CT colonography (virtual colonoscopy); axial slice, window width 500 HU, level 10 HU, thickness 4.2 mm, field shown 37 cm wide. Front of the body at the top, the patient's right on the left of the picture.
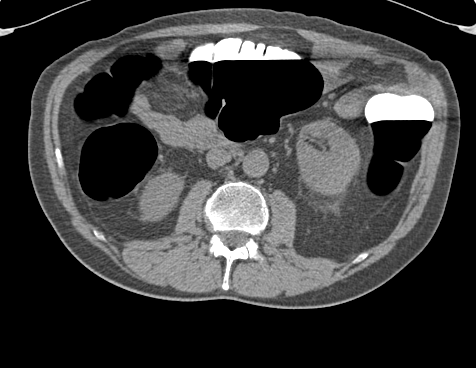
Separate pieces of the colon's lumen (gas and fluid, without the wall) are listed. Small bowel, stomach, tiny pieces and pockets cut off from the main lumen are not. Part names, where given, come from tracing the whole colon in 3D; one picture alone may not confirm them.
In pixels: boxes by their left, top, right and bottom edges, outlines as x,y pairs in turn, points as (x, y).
The fluid lies against the anterior wall of the bowel, so the patient is prone (face down).
The slice lies about 6 cm above the top of the iliac crests. 4 separate pieces of colon lumen.
Colon, on the patient's right, at outline (127,59,141,61,149,71,131,87,123,107,95,115,83,113,78,108,77,101,87,92,90,82,103,75,116,82,113,69,120,61): 2.6 cm wide, gas-filled, no fluid. Colon, on the patient's right, at (l=80, t=124, r=156, b=198): 5.0 cm wide, gas only. Colon, near the midline, at outline (229,38,278,47,299,56,320,76,322,85,317,98,302,108,281,114,273,132,243,140,229,138,219,126,226,98,219,99,213,116,207,109,215,84,215,63,208,66,207,90,195,76,190,60,195,49): 5.8 cm wide, about 20% fluid, contrast-tagged, about 810 HU, up to 21 mm deep, fluid at (l=190, t=38, r=301, b=64). Colon, on the patient's left, at outline (385,93,424,98,431,105,432,120,417,138,418,147,409,158,381,156,397,164,400,171,394,184,380,191,370,180,372,164,381,154,376,150,371,98): 3.9 cm wide, fluid fills about 40%, tagged bright, near 950 HU, up to 24 mm deep, fluid at (l=371, t=93, r=432, b=123).